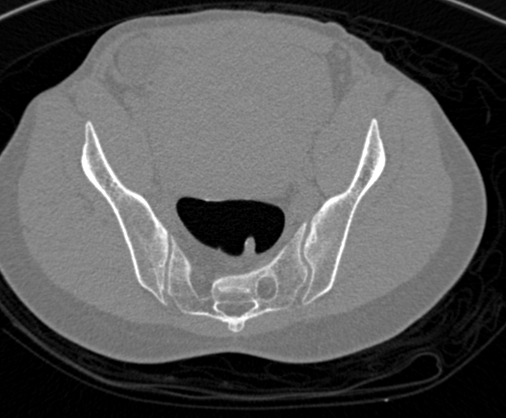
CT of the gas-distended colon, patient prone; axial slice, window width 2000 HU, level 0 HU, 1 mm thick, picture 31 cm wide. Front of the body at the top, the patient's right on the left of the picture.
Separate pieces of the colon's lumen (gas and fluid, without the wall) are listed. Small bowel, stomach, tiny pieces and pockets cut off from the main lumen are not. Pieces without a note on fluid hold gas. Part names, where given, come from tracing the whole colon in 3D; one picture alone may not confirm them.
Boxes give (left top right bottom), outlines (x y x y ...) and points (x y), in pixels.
Level: about 7 cm below the top of the iliac crests. Colon lumen: one piece.
| Part | Side | Place | Width |
| --- | --- | --- | --- |
| loop of colon | near the midline | (177 198 283 254) | 2.8 cm |